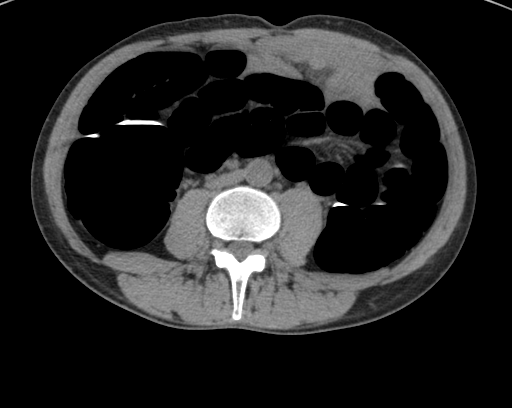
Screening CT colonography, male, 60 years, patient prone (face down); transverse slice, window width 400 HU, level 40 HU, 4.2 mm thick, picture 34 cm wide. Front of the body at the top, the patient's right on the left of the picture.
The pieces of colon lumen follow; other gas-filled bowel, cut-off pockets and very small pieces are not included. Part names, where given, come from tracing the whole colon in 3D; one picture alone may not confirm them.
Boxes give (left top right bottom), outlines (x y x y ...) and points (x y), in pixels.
The slice lies about 3 cm above the iliac crests. The open lumen of the colon shows in 2 places.
Ascending colon near the cecum, on the patient's right, at (66 121 181 247): 6.2 cm wide, a little fluid, contrast-tagged, about 670 HU, up to 3 mm deep, fluid at (121 121 152 125). Descending colon, on the patient's left, at outline (399 174 405 178 411 198 432 207 424 226 417 221 419 233 414 241 408 246 404 244 400 254 386 263 381 261 377 267 353 271 321 265 316 248 331 211 354 208 359 211 360 220 368 222 370 208 391 205 389 195 397 188 392 178): 3.5 cm wide, gas-filled, no fluid.